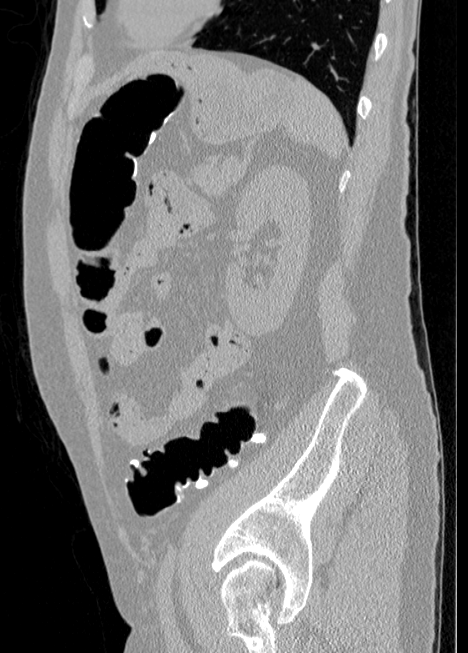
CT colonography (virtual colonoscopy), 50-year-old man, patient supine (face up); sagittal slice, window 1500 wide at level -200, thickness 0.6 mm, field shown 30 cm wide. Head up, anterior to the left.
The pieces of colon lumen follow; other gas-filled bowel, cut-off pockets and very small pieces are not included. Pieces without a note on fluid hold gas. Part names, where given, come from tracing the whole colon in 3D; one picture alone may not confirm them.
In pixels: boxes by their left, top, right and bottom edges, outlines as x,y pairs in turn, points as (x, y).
The plane lies 7 cm left of the midline. Colon lumen: 2 pieces.
Left colic (splenic) flexure running into the transverse colon at outline (151,75,170,77,182,94,158,128,150,132,154,138,147,141,141,153,134,155,126,150,123,154,132,161,130,179,135,190,131,203,122,209,120,224,99,249,83,249,75,242,70,221,71,182,82,132,87,122,102,116,100,111,110,96,129,82,146,81): 3.9 cm wide, gas-filled; some tagged residue lies along the wall. Sigmoid colon near the descending colon at outline (234,408,248,413,254,426,251,434,259,433,262,440,241,438,235,453,225,447,226,461,222,465,213,465,208,475,199,467,195,480,185,478,179,501,152,515,138,513,128,482,135,480,135,469,141,477,147,475,142,463,151,458,143,452,149,456,157,451,164,453,165,444,178,438,198,441,204,423,218,423,217,413): 2.5 cm wide, 5% of it is fluid, contrast-tagged, about 280 HU, up to 8 mm deep, fluid at (l=251, t=433, r=263, b=441) and (l=174, t=484, r=185, b=500).